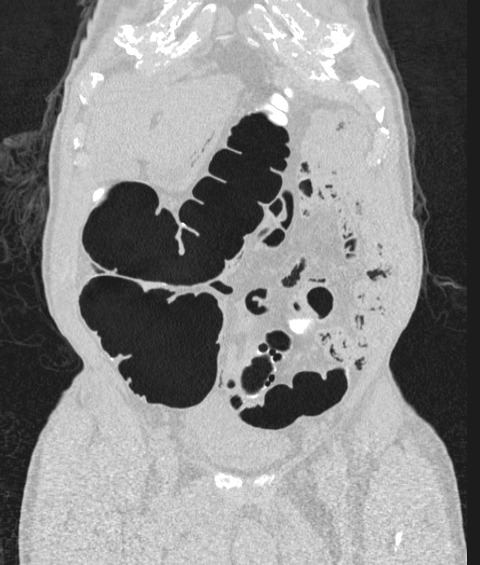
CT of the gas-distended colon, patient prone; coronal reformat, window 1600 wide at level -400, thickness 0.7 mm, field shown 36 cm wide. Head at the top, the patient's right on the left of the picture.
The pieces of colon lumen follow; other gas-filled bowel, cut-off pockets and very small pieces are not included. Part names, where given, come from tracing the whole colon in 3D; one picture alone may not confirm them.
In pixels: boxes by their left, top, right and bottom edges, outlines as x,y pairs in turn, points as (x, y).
The open lumen of the colon shows in 6 places.
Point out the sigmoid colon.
On the patient's left, outline (338,369,343,371,346,388,338,401,320,413,303,413,291,423,278,428,255,426,243,420,241,412,254,409,257,405,262,408,267,392,273,387,285,385,292,389,296,374,314,372,325,381,329,371), 2.8 cm wide, no fluid; on the patient's left, outline (275,331,280,331,288,337,288,347,279,354,279,359,267,360,273,368,270,371,273,375,273,380,268,385,257,390,250,391,243,388,242,376,244,371,252,365,253,358,260,357,257,354,257,352,261,351,259,346,262,344,265,344,267,347,270,345,267,335), 1.8 cm wide, almost all gas; on the patient's left, (l=291, t=321, r=306, b=332), 0.8 cm wide, fluid-filled, almost no gas, contrast-tagged, about 830 HU; on the patient's left, (l=307, t=287, r=332, b=317), 1.6 cm wide, gas-filled, no fluid.
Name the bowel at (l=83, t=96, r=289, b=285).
Transverse colon, 5.2 cm wide, under 5% fluid, tagged bright, near 940 HU, fluid at (l=274, t=98, r=287, b=104) and (l=261, t=106, r=288, b=123).
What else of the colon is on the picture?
Stretch from the ascending colon to the cecum, on the patient's right, (l=79, t=276, r=222, b=407), 6.2 cm wide, gas-filled, no fluid.